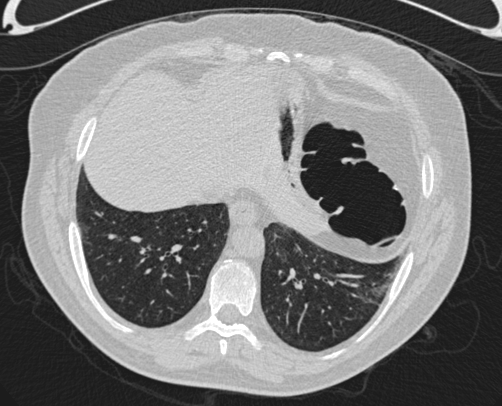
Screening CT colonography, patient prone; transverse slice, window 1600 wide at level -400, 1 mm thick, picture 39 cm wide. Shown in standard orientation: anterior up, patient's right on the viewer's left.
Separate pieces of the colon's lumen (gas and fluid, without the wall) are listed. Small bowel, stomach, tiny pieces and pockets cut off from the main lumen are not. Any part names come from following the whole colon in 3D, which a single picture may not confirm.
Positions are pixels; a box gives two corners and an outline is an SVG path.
The slice lies about 24 cm above the top of the iliac crests. One piece of colon lumen.
Splenic flexure running into the transverse colon, on the patient's left, at outline M324 123L360 135L363 143L350 144L363 149L364 157L344 156L340 162L354 166L366 161L392 182L391 188L400 195L399 205L405 213L399 233L371 244L343 235L332 228L329 219L345 207L340 204L328 212L320 205L323 196L315 199L307 192L301 172L308 168L302 167L301 161L318 150L305 151L303 143L313 127Z: 4.4 cm wide, no fluid.